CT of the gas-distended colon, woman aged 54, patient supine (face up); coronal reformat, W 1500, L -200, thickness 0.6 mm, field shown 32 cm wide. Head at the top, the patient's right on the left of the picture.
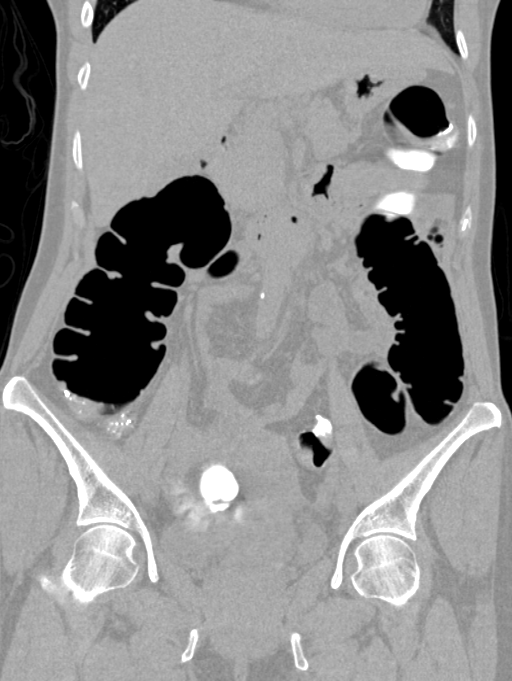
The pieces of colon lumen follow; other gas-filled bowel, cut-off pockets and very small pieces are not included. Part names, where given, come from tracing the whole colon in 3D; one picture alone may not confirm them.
Boxes give (left top right bottom), outlines (x y x y ...) and points (x y), in pixels.
Colon lumen: 9 pieces.
1. Colonic loop, on the patient's right: outline (196 175 209 180 223 201 230 224 225 244 196 268 181 260 183 242 166 249 164 261 178 266 184 277 178 286 149 283 175 292 176 300 167 316 143 313 165 328 150 347 165 349 137 395 119 405 78 395 57 378 53 362 79 357 56 353 54 339 64 328 91 334 65 321 72 298 93 303 76 293 85 275 97 269 110 280 123 277 98 264 100 237 110 232 125 245 111 226 119 210); 4.5 cm wide; no fluid.
2. Colonic loop, on the patient's right: (182 503 202 518); 0.5 cm wide; fluid-filled, almost no gas, tagged bright, near 290 HU.
3. Colonic loop, on the patient's right: (200 467 237 511); 2.0 cm wide; fluid-filled, almost no gas, contrast-tagged, about 770 HU.
4. Colonic loop, near the midline: (209 252 236 275); 1.1 cm wide; gas-filled, no fluid.
5. Colonic loop, on the patient's left: outline (319 420 327 420 331 425 331 428 329 432 323 435 317 435 314 432 312 433 317 438 319 443 329 453 320 465 317 466 314 462 314 451 312 445 302 443 303 438 301 436 303 433 312 433 313 428); 0.9 cm wide; 35% of it is fluid, tagged (1190 HU), fluid at (313 420 331 435).
6. Colonic loop, on the patient's left: (352 366 404 434); 2.3 cm wide; filled with gas.
7. Colonic loop, on the patient's left: outline (370 215 381 215 389 223 408 219 413 232 403 239 416 236 414 245 421 241 428 245 448 285 461 346 463 367 457 379 462 387 456 401 442 401 451 408 438 422 427 422 418 413 408 391 412 384 404 382 401 372 394 370 388 360 392 346 400 344 396 335 406 331 395 326 403 321 402 314 391 316 380 303 379 294 388 288 376 287 368 277 373 267 365 266 364 257 358 255 356 239); 4.0 cm wide; filled with gas.
8. Colonic loop, on the patient's left: (388 149 433 170); 1.3 cm wide; fluid-filled, almost no gas, tagged bright, near 1260 HU.
9. Colonic loop, on the patient's left: outline (414 86 429 88 441 101 447 125 451 125 455 132 450 147 429 148 431 144 442 145 445 142 442 132 448 129 447 126 431 135 417 135 392 112 390 105 395 97); 2.7 cm wide; 10% of it is fluid, tagged bright, near 390 HU, fluid at (429 126 455 149).